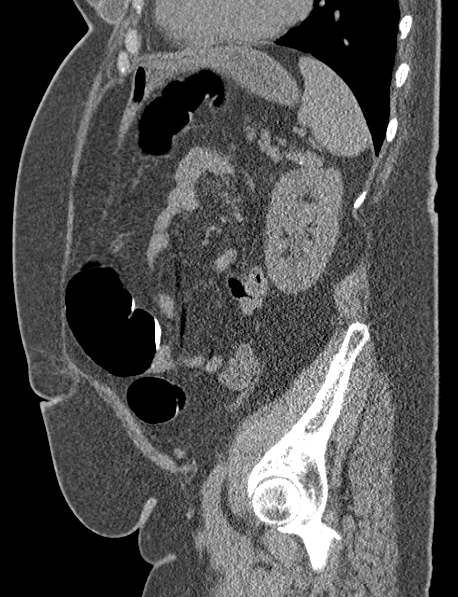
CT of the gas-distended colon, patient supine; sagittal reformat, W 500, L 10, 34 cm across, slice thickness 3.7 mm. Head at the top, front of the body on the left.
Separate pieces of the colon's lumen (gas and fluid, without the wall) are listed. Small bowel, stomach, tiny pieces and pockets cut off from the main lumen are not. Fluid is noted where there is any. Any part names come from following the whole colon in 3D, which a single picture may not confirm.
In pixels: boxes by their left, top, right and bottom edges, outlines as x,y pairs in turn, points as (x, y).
The plane lies 7 cm left of the midline. Colon lumen: 3 pieces.
1. Loop of colon: (l=67, t=268, r=154, b=375); 4.4 cm wide; gas, with bright residue at its wall.
2. Loop of colon: (l=128, t=378, r=174, b=421); 3.1 cm wide.
3. Loop of colon: outline (199,77,211,78,215,85,212,92,206,90,192,108,185,110,186,119,169,134,163,148,151,150,146,147,142,125,148,109,157,101,161,101,171,86,184,85); 2.4 cm wide.